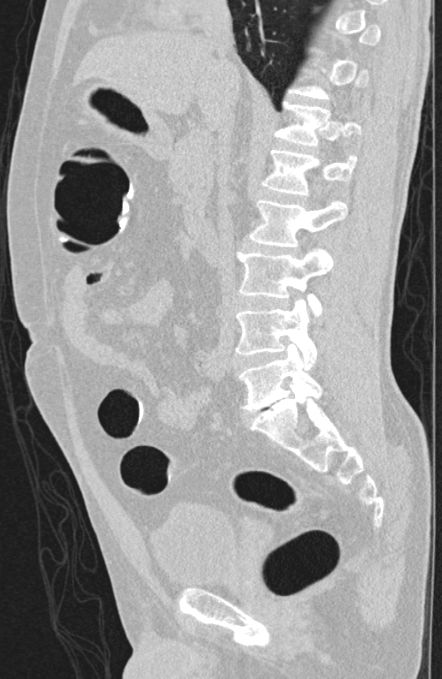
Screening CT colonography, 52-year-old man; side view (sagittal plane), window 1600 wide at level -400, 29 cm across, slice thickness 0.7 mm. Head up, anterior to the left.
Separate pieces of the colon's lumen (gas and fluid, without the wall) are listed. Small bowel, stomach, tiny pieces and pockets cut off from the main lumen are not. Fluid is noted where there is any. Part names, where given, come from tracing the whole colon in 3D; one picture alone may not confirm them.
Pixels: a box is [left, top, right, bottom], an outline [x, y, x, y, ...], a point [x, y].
Position: supine, as the fluid layers on the back side.
The plane lies 2 cm right of the midline. 7 separate pieces of colon lumen.
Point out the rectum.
Rectum near the sigmoid colon, [235, 471, 294, 509], 2.0 cm wide; [263, 531, 338, 594], 3.1 cm wide.
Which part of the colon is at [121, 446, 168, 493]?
Sigmoid colon, 2.8 cm wide.
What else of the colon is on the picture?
Transverse colon near the hepatic flexure, [55, 161, 133, 243], 4.7 cm wide, fluid fills about 5%, tagged (750 HU), fluid at [117, 184, 133, 227].
Transverse colon, [64, 242, 86, 251], 0.5 cm wide.
Transverse colon near the hepatic flexure, [75, 150, 108, 158], 0.5 cm wide.
Sigmoid colon, [98, 389, 142, 436], 2.7 cm wide, 5% of it is fluid, tagged bright, near 500 HU, up to 5 mm deep, fluid at [135, 398, 142, 411] and [136, 413, 142, 426].